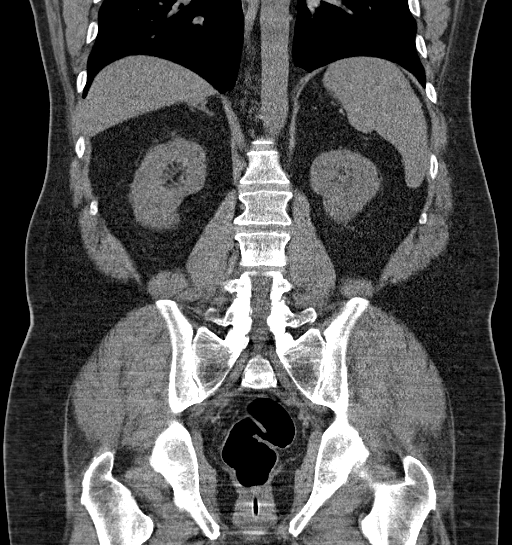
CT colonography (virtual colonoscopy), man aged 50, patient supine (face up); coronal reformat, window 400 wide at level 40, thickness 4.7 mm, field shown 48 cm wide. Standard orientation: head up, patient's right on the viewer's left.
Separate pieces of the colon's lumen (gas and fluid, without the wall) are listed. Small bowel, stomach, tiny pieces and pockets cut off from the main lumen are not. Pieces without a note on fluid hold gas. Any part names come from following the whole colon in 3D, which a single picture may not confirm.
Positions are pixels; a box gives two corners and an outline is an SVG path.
The open lumen of the colon shows in 2 places.
Rectum, near the midline, at outline M242 420H248L262 433V436L253 432L250 437L274 454V461L266 472L265 479L260 483H242L238 470L223 456V450L231 432Z: 3.3 cm wide. Rectosigmoid region, near the midline, at outline M258 400H268L276 404L290 420L293 426V434L290 441L284 446L279 445L278 442H276V444L273 443L265 436L269 432L263 422L254 414L252 408L253 403Z: 2.3 cm wide.